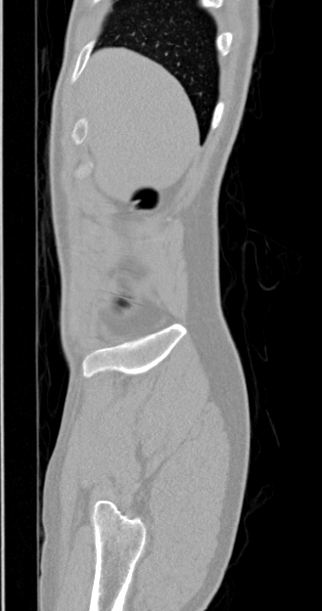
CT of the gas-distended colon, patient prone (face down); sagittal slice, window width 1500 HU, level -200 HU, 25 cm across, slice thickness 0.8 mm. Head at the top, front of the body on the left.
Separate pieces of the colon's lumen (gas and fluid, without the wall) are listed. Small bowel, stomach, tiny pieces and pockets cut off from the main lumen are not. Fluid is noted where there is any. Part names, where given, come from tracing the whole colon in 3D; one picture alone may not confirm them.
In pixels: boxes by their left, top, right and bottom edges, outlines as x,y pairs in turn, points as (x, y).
The plane lies 12 cm right of the midline. Colon lumen: one piece.
1. Right colic (hepatic) flexure running into the ascending colon: (l=133, t=189, r=156, b=208); 1.2 cm wide.